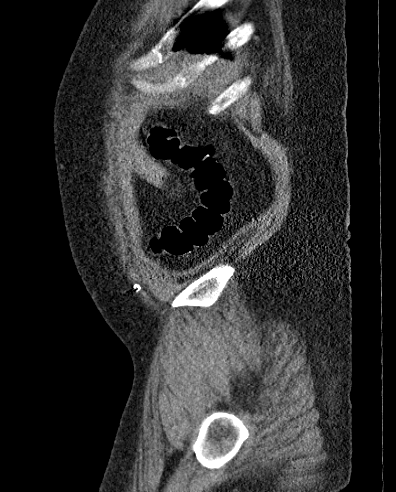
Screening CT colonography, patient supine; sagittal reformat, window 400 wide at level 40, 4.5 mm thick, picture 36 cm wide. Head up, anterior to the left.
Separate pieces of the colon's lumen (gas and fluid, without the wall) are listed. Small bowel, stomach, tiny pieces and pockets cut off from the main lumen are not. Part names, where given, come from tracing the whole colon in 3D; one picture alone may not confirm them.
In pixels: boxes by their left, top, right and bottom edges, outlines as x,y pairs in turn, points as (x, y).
The plane lies 15 cm left of the midline. The open lumen of the colon shows in one place.
| Part | Place | Width | Content |
| --- | --- | --- | --- |
| descending colon | outline (158,128,174,132,164,139,177,140,177,152,209,148,211,152,197,162,211,159,219,165,220,180,231,192,227,210,217,213,219,228,207,233,203,243,191,243,180,253,168,251,162,234,169,227,183,234,181,224,189,217,196,225,193,213,200,207,210,209,203,200,210,189,199,187,195,164,185,167,172,157,155,156,149,138) | 2.3 cm | gas only |